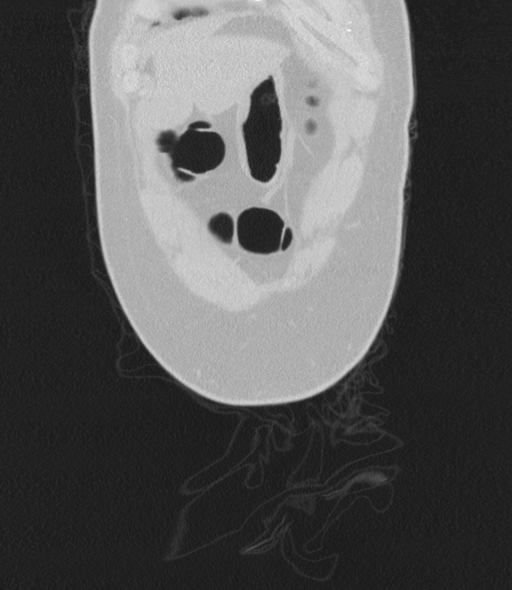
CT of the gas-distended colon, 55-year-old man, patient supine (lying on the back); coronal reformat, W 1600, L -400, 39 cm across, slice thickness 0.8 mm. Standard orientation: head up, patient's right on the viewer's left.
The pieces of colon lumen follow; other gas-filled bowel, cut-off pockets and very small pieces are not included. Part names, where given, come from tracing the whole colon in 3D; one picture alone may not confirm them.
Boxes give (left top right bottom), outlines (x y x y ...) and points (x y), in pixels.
The open lumen of the colon shows in 4 places.
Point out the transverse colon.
On the patient's right, outline (199 122 208 126 195 127 193 129 195 131 215 133 220 137 223 144 220 162 202 172 194 172 182 166 175 167 172 153 163 150 164 146 160 140 165 134 171 134 178 141 190 125), 3.0 cm wide, gas-filled, no fluid; near the midline, (210 215 232 240), 1.5 cm wide, gas-filled, no fluid; near the midline, (238 208 282 252), 3.4 cm wide, gas-filled, no fluid; on the patient's left, (282 229 291 248), 0.6 cm wide, filled with gas.